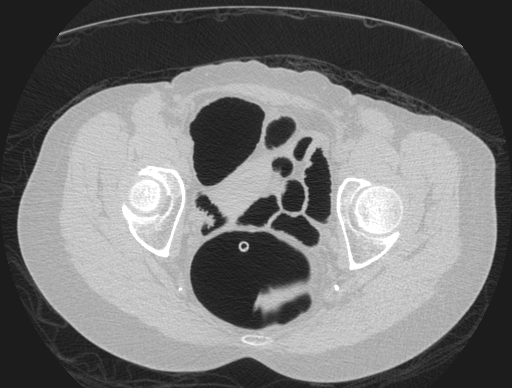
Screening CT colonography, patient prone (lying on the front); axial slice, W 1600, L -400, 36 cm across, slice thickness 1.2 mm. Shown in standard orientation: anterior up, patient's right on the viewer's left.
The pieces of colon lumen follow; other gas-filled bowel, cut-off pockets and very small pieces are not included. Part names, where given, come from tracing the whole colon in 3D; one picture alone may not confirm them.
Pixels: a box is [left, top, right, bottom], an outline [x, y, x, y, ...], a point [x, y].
Height: about 12 cm below the iliac crests. The open lumen of the colon shows in 2 places.
1. Loop of colon, near the midline: [190, 98, 263, 184]; 4.5 cm wide; filled with gas.
2. Rectum, across the midline: [191, 232, 309, 328]; 5.1 cm wide; filled with gas.
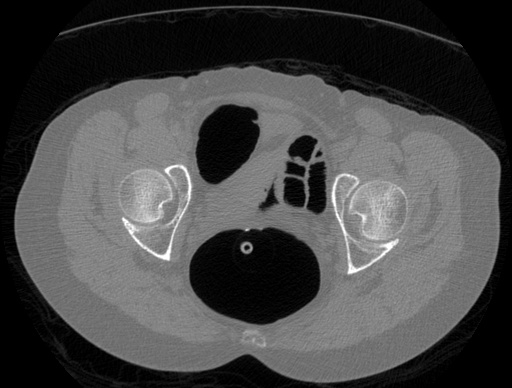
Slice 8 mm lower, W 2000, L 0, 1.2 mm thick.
Colon lumen: 2 pieces.
1. Rectum, across the midline: [190, 228, 319, 323]; 6.4 cm wide; gas only.
2. Loop of colon, near the midline: [196, 105, 258, 183]; 3.9 cm wide; gas-filled, no fluid.
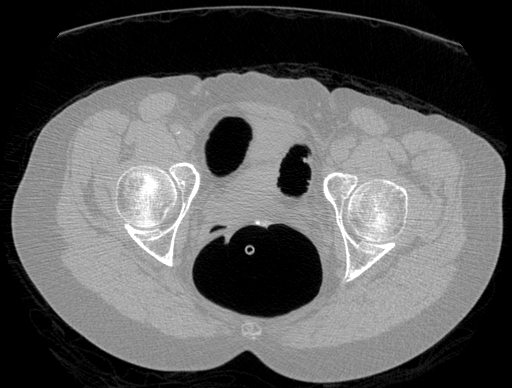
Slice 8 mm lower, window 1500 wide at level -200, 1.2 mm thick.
2 separate pieces of colon lumen.
1. Rectum, across the midline: [193, 224, 321, 316]; 6.0 cm wide; filled with gas.
2. Loop of colon, near the midline: [206, 117, 251, 175]; 2.7 cm wide; no fluid.